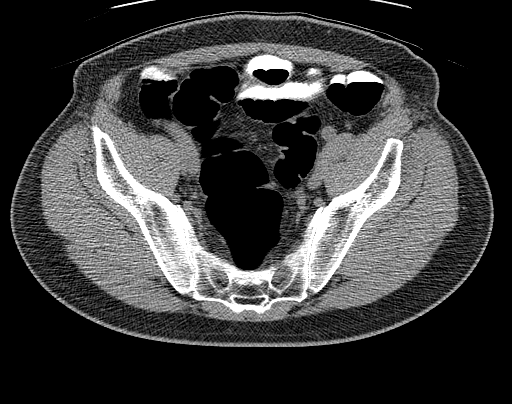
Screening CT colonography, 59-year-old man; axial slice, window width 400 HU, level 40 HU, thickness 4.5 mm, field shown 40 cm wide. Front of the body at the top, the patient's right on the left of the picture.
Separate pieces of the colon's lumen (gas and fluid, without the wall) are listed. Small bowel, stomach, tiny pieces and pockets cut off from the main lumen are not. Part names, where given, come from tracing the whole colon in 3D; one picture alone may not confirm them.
Positions are pixels; a box gives two corners and an outline is an SVG path.
Patient prone: fluid settles along the front wall.
Height: about 8 cm below the top of the iliac crests. 6 separate pieces of colon lumen.
1. Sigmoid colon, on the patient's right: outline M216 68L229 69L237 78L232 86L231 97L222 101L208 89L205 93L207 99L218 106L215 114L202 124L185 123L174 111L176 95L182 90L183 83L192 79L193 72Z; 2.7 cm wide; gas only.
2. Sigmoid colon, on the patient's right: x1=194 y1=126 x2=211 y2=140; 0.9 cm wide; gas-filled, no fluid.
3. Rectum near the sigmoid colon, near the midline: outline M243 151L259 160L267 177L254 189L275 192L281 199L275 238L252 265L238 261L235 244L211 218L207 207L211 197L201 183L205 161Z; 4.4 cm wide; gas-filled, no fluid.
4. Sigmoid colon near the rectum, on the patient's right: x1=206 y1=142 x2=235 y2=153; 0.6 cm wide; gas-filled, no fluid.
5. Sigmoid colon, on the patient's left: outline M308 119H314L317 122L316 128L313 131L302 128L299 132L304 137H311L314 141V157L304 176L296 171L295 176L298 181L293 186H286L277 177L275 170L277 164L286 159L287 156L283 151H288L290 146L278 143L274 138V131L279 125H296Z; 2.0 cm wide; filled with gas.
6. Sigmoid colon, on the patient's left: x1=329 y1=71 x2=382 y2=113; 3.1 cm wide; about 30% fluid, tagged (590 HU), up to 13 mm deep, fluid at x1=329 y1=71 x2=382 y2=87.